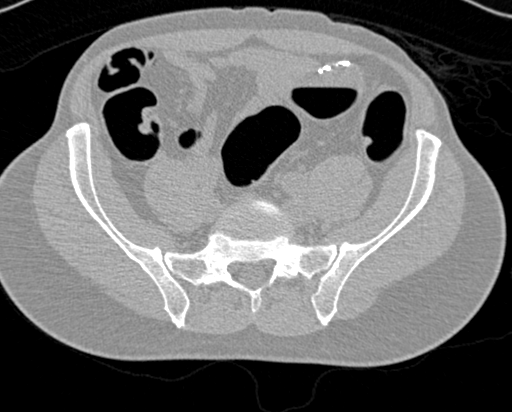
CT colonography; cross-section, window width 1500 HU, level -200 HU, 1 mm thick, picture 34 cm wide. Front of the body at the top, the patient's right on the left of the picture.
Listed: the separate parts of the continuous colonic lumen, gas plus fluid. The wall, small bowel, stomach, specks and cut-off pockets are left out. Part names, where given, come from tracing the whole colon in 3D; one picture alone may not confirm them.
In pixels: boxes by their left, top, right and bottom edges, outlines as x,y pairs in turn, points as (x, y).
Patient prone: fluid settles along the anterior wall.
The slice lies about 4 cm below the iliac crests. 3 separate pieces of colon lumen.
1. Sigmoid colon, near the midline: outline (272,106,283,107,294,115,299,124,298,135,256,179,251,178,247,184,233,184,224,169,223,146,246,118); 3.3 cm wide; filled with gas.
2. Sigmoid colon, on the patient's left: (l=292, t=61, r=359, b=117); 3.3 cm wide; about 45% fluid, up to 19 mm deep, fluid at (l=294, t=61, r=359, b=88).
3. Sigmoid-descending junction, on the patient's left: (l=363, t=92, r=404, b=160); 2.5 cm wide; gas-filled, no fluid.